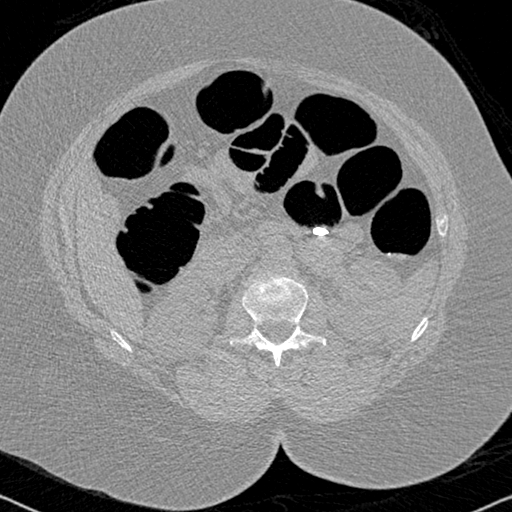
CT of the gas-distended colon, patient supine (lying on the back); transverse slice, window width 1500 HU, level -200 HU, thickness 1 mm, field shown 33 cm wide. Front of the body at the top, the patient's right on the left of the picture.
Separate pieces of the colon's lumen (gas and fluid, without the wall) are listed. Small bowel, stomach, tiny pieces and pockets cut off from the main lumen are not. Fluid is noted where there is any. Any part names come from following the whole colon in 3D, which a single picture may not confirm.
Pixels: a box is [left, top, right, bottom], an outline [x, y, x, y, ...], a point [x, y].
Level: about 8 cm above the top of the iliac crests. 7 separate pieces of colon lumen.
1. Loop of colon, on the patient's right: [94, 108, 168, 178]; 3.4 cm wide.
2. Loop of colon, on the patient's right: outline [177, 183, 186, 183, 197, 191, 183, 193, 200, 202, 204, 212, 200, 223, 191, 222, 198, 238, 190, 258, 177, 267, 171, 278, 156, 283, 127, 267, 117, 248, 117, 237, 120, 232, 128, 232, 125, 224, 130, 215, 141, 207, 152, 209, 154, 205, 149, 201, 167, 192, 174, 193, 170, 188]; 4.1 cm wide.
3. Loop of colon, on the patient's right: [197, 71, 271, 132]; 3.5 cm wide.
4. Loop of colon, near the midline: [284, 181, 340, 235]; 2.1 cm wide; 10% of it is fluid, tagged (2990 HU), up to 8 mm deep, fluid at [307, 223, 330, 235].
5. Loop of colon, on the patient's left: [295, 94, 375, 154]; 3.4 cm wide.
6. Loop of colon, on the patient's left: [337, 146, 401, 214]; 3.3 cm wide.
7. Loop of colon, on the patient's left: [371, 189, 430, 254]; 3.4 cm wide.